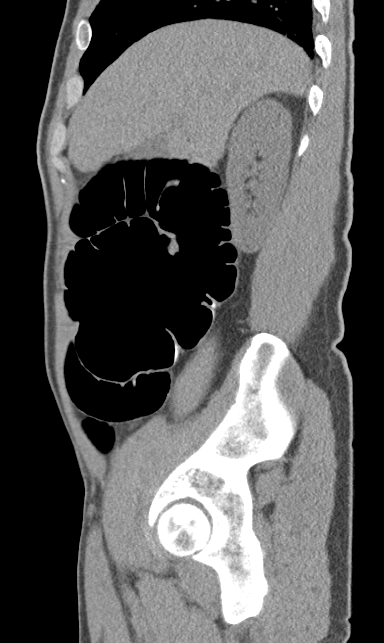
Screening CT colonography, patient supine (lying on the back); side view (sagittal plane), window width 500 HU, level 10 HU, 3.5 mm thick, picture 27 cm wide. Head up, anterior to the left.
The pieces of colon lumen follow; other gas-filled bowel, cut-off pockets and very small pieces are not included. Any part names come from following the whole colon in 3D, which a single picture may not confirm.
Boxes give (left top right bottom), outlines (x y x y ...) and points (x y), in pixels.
The plane lies 7 cm right of the midline. Colon lumen: 2 pieces.
| Part | Place | Width | Content |
| --- | --- | --- | --- |
| stretch from the ascending colon to the cecum | outline (154 160 200 166 216 176 217 185 208 189 225 192 227 204 221 207 228 223 218 227 229 238 215 246 234 249 233 261 223 263 235 271 233 286 221 299 203 292 210 302 203 298 198 304 210 312 210 321 193 345 182 345 163 327 172 341 170 364 138 369 125 379 106 378 87 367 79 353 81 321 67 305 66 266 78 242 87 240 101 252 92 238 120 223 129 229 136 219 149 220 157 236 167 239 163 247 169 256 181 253 179 234 151 214 160 212 161 199 182 178 168 177 148 208 147 170) | 7.1 cm | gas, with bright residue at its wall |
| transverse colon running into the right colic (hepatic) flexure | outline (131 163 143 163 141 185 144 210 139 214 129 214 126 176 122 172 121 205 125 216 118 219 111 210 112 223 102 228 92 227 94 232 89 235 76 232 71 223 74 209 78 207 87 219 81 202 82 192 106 168) | 2.5 cm | gas only |